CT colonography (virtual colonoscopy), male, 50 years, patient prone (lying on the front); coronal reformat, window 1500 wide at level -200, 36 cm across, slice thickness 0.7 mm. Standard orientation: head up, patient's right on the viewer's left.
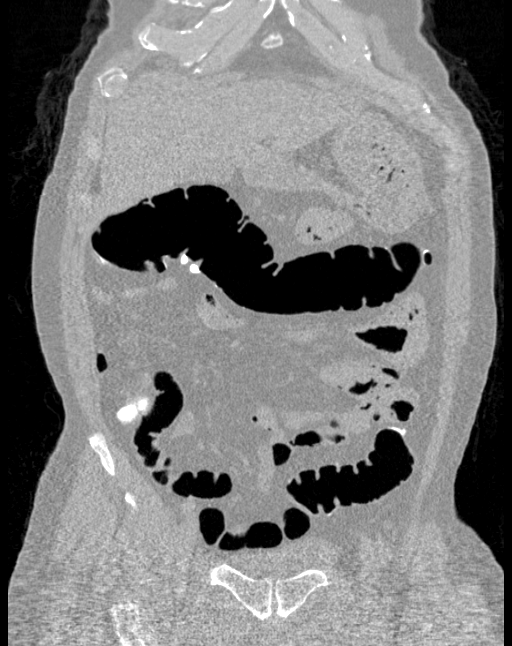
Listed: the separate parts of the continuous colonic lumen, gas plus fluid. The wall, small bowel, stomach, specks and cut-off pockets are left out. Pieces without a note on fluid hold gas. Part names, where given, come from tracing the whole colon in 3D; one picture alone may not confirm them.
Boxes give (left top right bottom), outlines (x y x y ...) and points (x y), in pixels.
The open lumen of the colon shows in 3 places.
Colon, across the midline, at outline (192 186 225 191 225 201 241 212 238 233 247 224 259 228 262 244 272 251 260 268 277 264 273 277 299 257 327 253 333 260 335 251 347 246 366 248 372 260 373 248 382 248 401 272 392 248 409 243 419 262 404 289 379 305 367 305 363 295 355 309 277 313 238 304 200 269 202 257 186 254 188 247 175 257 162 254 161 271 149 259 140 270 120 267 94 248 92 236 107 218 141 202 154 208 154 196 178 188 187 200): 4.1 cm wide, gas-filled; some tagged residue lies along the wall. Colon, on the patient's right, at outline (140 400 145 401 145 407 144 409 139 409 131 420 122 421 118 417 117 413 121 408 129 405 137 405): 1.1 cm wide, fluid-filled, almost no gas, tagged (1120 HU). Colon, on the patient's left, at outline (382 430 395 431 412 459 405 479 400 479 386 492 366 502 351 501 349 504 342 504 335 495 333 508 325 511 323 504 317 502 316 512 289 492 287 487 293 480 298 486 301 484 302 472 313 471 317 481 322 467 334 466 339 473 342 467 351 466 356 475 360 461 372 466 369 455 376 449 376 438): 2.6 cm wide, gas-filled; some tagged residue lies along the wall.